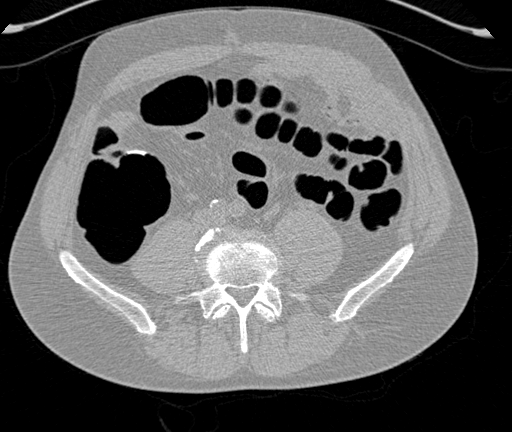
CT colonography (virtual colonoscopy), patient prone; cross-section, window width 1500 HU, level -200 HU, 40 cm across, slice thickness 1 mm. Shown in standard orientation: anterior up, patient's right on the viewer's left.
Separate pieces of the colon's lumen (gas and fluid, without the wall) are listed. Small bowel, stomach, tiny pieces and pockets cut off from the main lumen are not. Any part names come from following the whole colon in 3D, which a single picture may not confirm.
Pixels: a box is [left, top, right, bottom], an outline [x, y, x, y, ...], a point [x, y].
The slice lies about 1 cm below the top of the iliac crests. 12 separate pieces of colon lumen.
| Part | Side | Place | Width | Content |
| --- | --- | --- | --- | --- |
| ascending colon | on the patient's right | [77, 150, 170, 262] | 5.6 cm | a little fluid, tagged bright, near 740 HU, up to 5 mm deep, fluid at [128, 150, 145, 156] |
| sigmoid colon | on the patient's right | [141, 76, 212, 124] | 3.6 cm | gas-filled, no fluid |
| sigmoid colon | near the midline | [216, 79, 232, 106] | 1.2 cm | gas-filled, no fluid |
| sigmoid colon | near the midline | [237, 79, 255, 102] | 1.4 cm | no fluid |
| sigmoid colon | near the midline | [237, 110, 250, 122] | 0.9 cm | gas only |
| sigmoid colon | near the midline | [256, 113, 279, 138] | 1.6 cm | gas only |
| sigmoid colon | near the midline | [261, 87, 280, 106] | 1.3 cm | no fluid |
| sigmoid colon | on the patient's left | [278, 120, 295, 142] | 1.1 cm | no fluid |
| sigmoid colon | on the patient's left | [294, 128, 321, 156] | 1.7 cm | gas-filled, no fluid |
| sigmoid colon | on the patient's left | [332, 157, 345, 168] | 0.6 cm | gas-filled, no fluid |
| sigmoid colon | on the patient's left | [349, 160, 385, 189] | 1.7 cm | filled with gas |
| descending colon near the sigmoid colon | on the patient's left | outline [391, 189, 396, 190, 400, 196, 397, 210, 387, 218, 387, 224, 377, 224, 375, 229, 367, 228, 362, 221, 361, 211, 363, 207, 364, 208, 369, 204, 369, 196, 380, 194] | 2.0 cm | filled with gas |